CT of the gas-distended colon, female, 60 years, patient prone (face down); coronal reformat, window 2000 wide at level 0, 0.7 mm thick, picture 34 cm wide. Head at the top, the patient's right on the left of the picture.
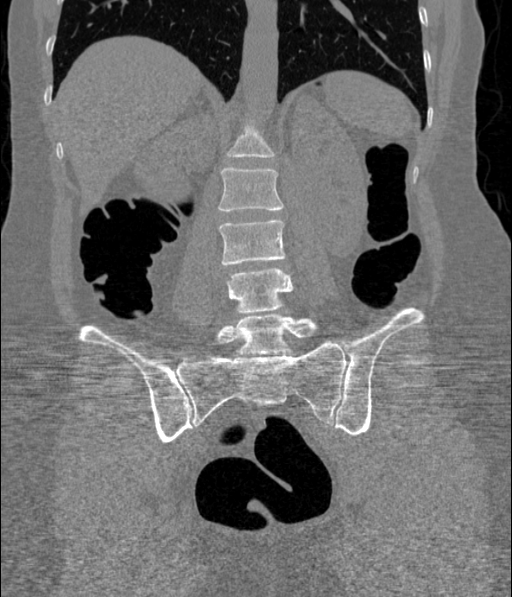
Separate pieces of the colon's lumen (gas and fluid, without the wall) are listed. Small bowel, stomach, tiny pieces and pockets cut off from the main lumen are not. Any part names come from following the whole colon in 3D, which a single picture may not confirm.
Positions are pixels; a box gives two corners and an outline is an SVG path.
5 separate pieces of colon lumen.
Ascending colon near the hepatic flexure, on the patient's right, at outline M115 199L126 202L132 210L136 208L134 201L159 205L178 222L177 226L162 216L176 236L170 241L160 238V248L149 253L151 262L145 267V278L150 286L151 309H134L130 312L133 317L129 318L116 315L101 303L105 294L94 285H104L109 275L104 272L87 280L80 254L83 237L91 238L84 230L86 218L98 208L109 220L111 216L105 207Z: 4.0 cm wide, filled with gas. Rectum near the sigmoid colon, across the midline, at outline M272 417L291 425L324 466L331 489L327 508L310 518L285 522L276 519L253 496L245 509L263 517L262 527L250 530L206 519L197 505L196 484L205 466L219 458L246 459L280 487L293 492L292 485L266 468L255 454L256 438L267 427L266 419Z: 3.7 cm wide, gas only. Sigmoid colon, near the midline, at x1=224 y1=427 x2=243 y2=443: 0.8 cm wide, no fluid. Descending colon, on the patient's left, at outline M409 234L416 236L419 242L412 270L404 278L393 282L396 290L387 304L374 306L363 302L354 292L352 284L357 260L369 250H379Z: 2.8 cm wide, gas-filled, no fluid. Descending colon running into the left colic (splenic) flexure, on the patient's left, at x1=366 y1=144 x2=407 y2=240: 2.6 cm wide, filled with gas.